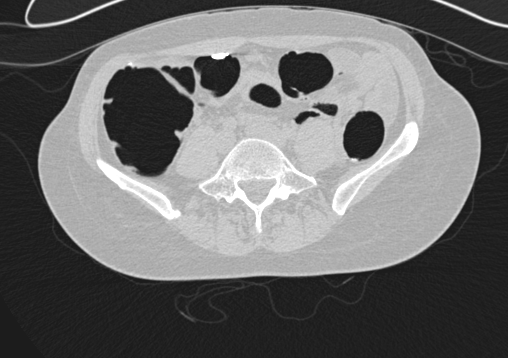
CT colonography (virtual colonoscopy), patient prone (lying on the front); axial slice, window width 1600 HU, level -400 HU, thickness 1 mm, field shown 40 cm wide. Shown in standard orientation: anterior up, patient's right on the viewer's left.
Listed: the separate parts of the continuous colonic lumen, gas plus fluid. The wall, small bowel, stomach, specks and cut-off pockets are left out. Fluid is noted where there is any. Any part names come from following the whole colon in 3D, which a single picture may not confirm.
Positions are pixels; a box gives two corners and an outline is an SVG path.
Level: about 1 cm below the iliac crests. The open lumen of the colon shows in 5 places.
1. Cecum near the ascending colon, on the patient's right: x1=103 y1=67 x2=192 y2=175; 5.4 cm wide.
2. Cecum, on the patient's right: outline M165 66L171 69L177 68L179 70L184 67L190 68L194 80L193 91L190 92L169 72L162 69Z; 1.3 cm wide.
3. Transverse colon, on the patient's right: x1=194 y1=53 x2=239 y2=95; 2.9 cm wide; about 5% fluid, tagged (2880 HU), up to 5 mm deep, fluid at x1=211 y1=53 x2=227 y2=59.
4. Transverse colon, on the patient's left: x1=279 y1=52 x2=332 y2=96; 3.0 cm wide.
5. Sigmoid-descending junction, on the patient's left: x1=344 y1=112 x2=383 y2=159; 3.0 cm wide.